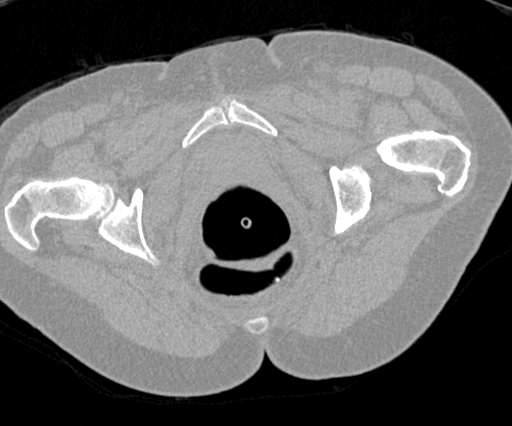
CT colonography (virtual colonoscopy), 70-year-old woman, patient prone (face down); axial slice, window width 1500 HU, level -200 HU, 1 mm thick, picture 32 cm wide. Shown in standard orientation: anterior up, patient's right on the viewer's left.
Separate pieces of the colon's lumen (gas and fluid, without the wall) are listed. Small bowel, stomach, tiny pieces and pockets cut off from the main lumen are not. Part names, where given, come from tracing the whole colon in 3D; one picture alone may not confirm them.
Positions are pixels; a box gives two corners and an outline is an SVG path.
Height: about 14 cm below the top of the iliac crests. Colon lumen: 2 pieces.
Colonic loop, near the midline, at outline M287 253L290 255L291 262L284 272L279 276L275 275L265 287L251 293L215 292L201 282V271L208 265L257 273L273 270Z: 1.6 cm wide, filled with gas. Rectum, near the midline, at x1=203 y1=187 x2=289 y2=259: 4.3 cm wide, filled with gas.